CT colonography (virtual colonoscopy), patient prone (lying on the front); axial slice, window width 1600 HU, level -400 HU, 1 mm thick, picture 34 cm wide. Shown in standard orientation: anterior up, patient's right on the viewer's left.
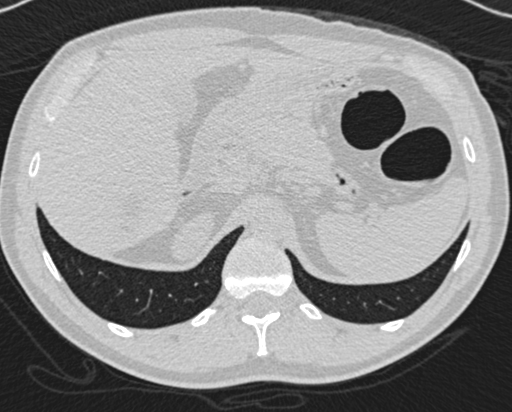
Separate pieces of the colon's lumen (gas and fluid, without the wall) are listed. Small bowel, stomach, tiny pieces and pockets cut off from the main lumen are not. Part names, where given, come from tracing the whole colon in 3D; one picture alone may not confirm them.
In pixels: boxes by their left, top, right and bottom edges, outlines as x,y pairs in turn, points as (x, y).
Height: about 14 cm above the top of the iliac crests. 2 separate pieces of colon lumen.
Transverse colon near the left colic (splenic) flexure, on the patient's left, at (l=342, t=91, r=404, b=148): 3.4 cm wide, gas-filled, no fluid. Descending colon near the left colic (splenic) flexure, on the patient's left, at (l=381, t=128, r=450, b=180): 3.3 cm wide, no fluid.
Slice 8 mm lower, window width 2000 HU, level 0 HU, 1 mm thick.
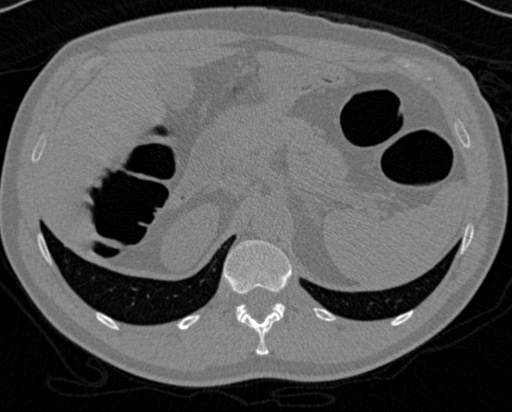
5 separate pieces of colon lumen.
Hepatic flexure, on the patient's right, at (l=91, t=171, r=167, b=243): 3.3 cm wide, no fluid. Hepatic flexure, on the patient's right, at (l=94, t=243, r=118, b=256): 0.6 cm wide, filled with gas. Transverse colon running into the hepatic flexure, on the patient's right, at (l=125, t=144, r=174, b=178): 2.1 cm wide, gas-filled, no fluid. Transverse colon near the left colic (splenic) flexure, on the patient's left, at (l=341, t=90, r=402, b=145): 3.5 cm wide, filled with gas. Descending colon near the left colic (splenic) flexure, on the patient's left, at (l=381, t=130, r=452, b=183): 3.4 cm wide, gas only.
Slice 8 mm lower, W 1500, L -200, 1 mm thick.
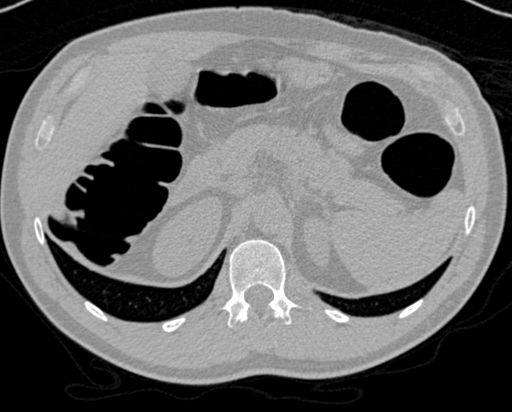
Colon lumen: 6 pieces.
Transverse colon running into the hepatic flexure, on the patient's right, at outline (139,117,171,118,177,123,181,134,177,146,135,142,148,148,177,151,181,158,179,171,171,181,156,181,167,190,165,201,139,232,122,239,128,248,122,253,111,253,113,260,109,263,99,264,88,258,74,241,55,235,49,217,61,225,78,228,77,218,84,219,85,210,67,206,69,188,74,184,87,192,77,181,80,177,94,179,85,171,87,166,115,166,102,154,119,140,126,141,129,125): 4.5 cm wide, gas only. Transverse colon, on the patient's right, at (l=145, t=103, r=164, b=113): 0.6 cm wide, gas only. Transverse colon, on the patient's right, at (l=167, t=101, r=182, b=112): 0.6 cm wide, gas-filled, no fluid. Transverse colon, near the midline, at (l=196, t=71, r=276, b=106): 2.1 cm wide, gas-filled, no fluid. Transverse colon near the left colic (splenic) flexure, on the patient's left, at (l=342, t=82, r=403, b=140): 3.6 cm wide, no fluid. Descending colon, on the patient's left, at (l=382, t=133, r=453, b=196): 4.0 cm wide, no fluid.